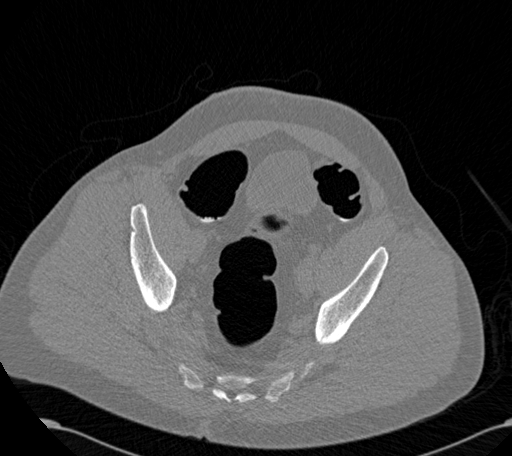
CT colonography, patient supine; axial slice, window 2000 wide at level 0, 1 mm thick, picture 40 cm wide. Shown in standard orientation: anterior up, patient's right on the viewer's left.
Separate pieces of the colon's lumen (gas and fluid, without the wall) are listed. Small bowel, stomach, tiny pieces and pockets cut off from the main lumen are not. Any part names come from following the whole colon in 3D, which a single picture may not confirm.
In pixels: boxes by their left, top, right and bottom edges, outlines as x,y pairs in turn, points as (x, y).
Height: about 10 cm below the iliac crests. The open lumen of the colon shows in 3 places.
1. Loop of colon, on the patient's right: outline (230,151,240,152,245,157,247,165,244,178,234,191,232,203,224,214,215,218,210,215,201,216,186,205,180,193,189,190,185,183,201,164); 3.6 cm wide; gas-filled; some tagged residue lies along the wall.
2. Loop of colon, near the midline: (l=213, t=237, r=276, b=345); 4.3 cm wide; gas-filled, no fluid.
3. Loop of colon, on the patient's left: outline (335,163,340,165,337,168,339,173,344,170,350,171,354,174,358,183,358,189,349,194,347,198,351,201,359,196,360,207,356,214,346,222,340,220,340,215,334,211,331,204,322,200,318,189,319,182,314,177,316,170); 2.4 cm wide; a little fluid, contrast-tagged, about 460 HU, up to 5 mm deep, fluid at (l=340, t=216, r=350, b=222).
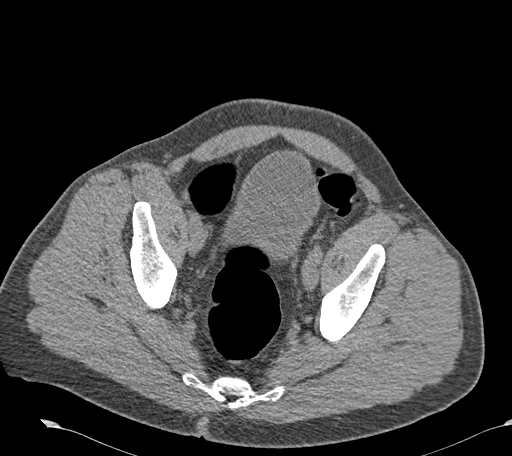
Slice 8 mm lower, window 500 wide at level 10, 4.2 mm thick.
3 separate pieces of colon lumen.
1. Loop of colon, on the patient's right: (l=191, t=168, r=231, b=211); 2.7 cm wide; gas only.
2. Loop of colon, near the midline: (l=210, t=249, r=279, b=357); 4.7 cm wide; gas only.
3. Loop of colon, on the patient's left: outline (338,175,347,178,350,181,353,189,347,199,346,205,348,210,342,215,340,214,340,211,345,206,343,204,335,205,327,201,320,189,320,182,322,179); 2.2 cm wide; gas only.
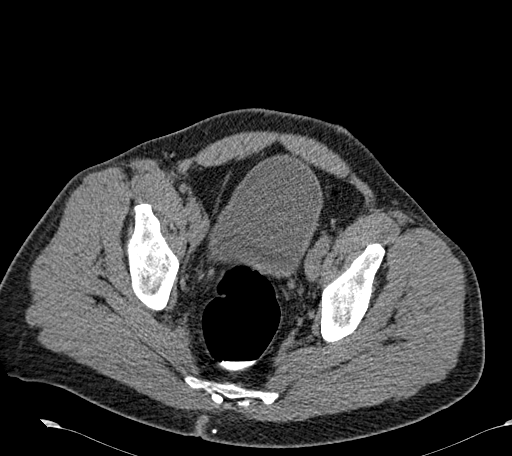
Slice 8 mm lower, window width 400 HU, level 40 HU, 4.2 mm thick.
The open lumen of the colon shows in one place.
1. Loop of colon, near the midline: (l=204, t=270, r=278, b=368); 5.0 cm wide; fluid fills about 5%, tagged (480 HU), up to 9 mm deep, fluid at (l=219, t=358, r=254, b=368).